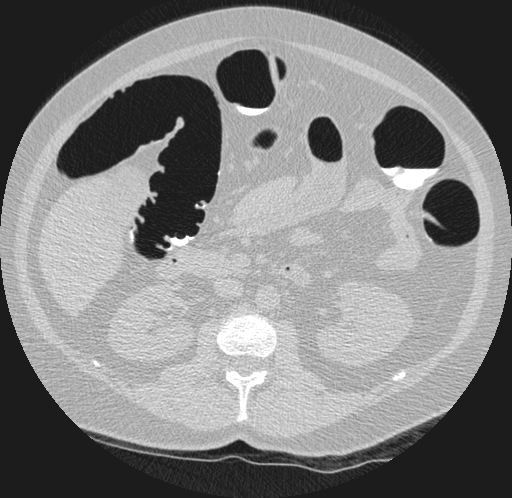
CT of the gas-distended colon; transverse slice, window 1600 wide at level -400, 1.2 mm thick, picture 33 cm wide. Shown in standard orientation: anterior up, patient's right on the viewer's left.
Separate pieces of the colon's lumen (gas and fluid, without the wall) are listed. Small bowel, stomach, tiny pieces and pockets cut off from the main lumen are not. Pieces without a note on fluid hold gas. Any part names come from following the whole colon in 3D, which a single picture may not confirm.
Pixels: a box is [left, top, right, bottom], an outline [x, y, x, y, ...], a point [x, y].
The fluid lies against the posterior wall of the bowel, so the patient is supine (lying on the back).
The slice lies about 9 cm above the iliac crests. The open lumen of the colon shows in 4 places.
Colonic loop, on the patient's right, at outline [159, 76, 189, 77, 210, 89, 219, 110, 220, 150, 213, 194, 193, 205, 204, 213, 196, 233, 179, 238, 165, 233, 169, 245, 154, 244, 163, 256, 147, 257, 136, 246, 135, 220, 143, 224, 140, 208, 148, 198, 156, 202, 150, 179, 165, 172, 159, 155, 184, 127, 184, 118, 178, 115, 161, 138, 139, 144, 103, 170, 71, 177, 57, 163, 77, 128, 117, 91]: 3.8 cm wide, gas-filled; some tagged residue lies along the wall. Colonic loop, near the midline, at [217, 50, 274, 114]: 3.3 cm wide, about 10% fluid, tagged bright, near 1210 HU, up to 8 mm deep, fluid at [234, 102, 266, 114]. Colonic loop, on the patient's left, at [374, 107, 443, 189]: 4.3 cm wide, 20% of it is fluid, contrast-tagged, about 1190 HU, up to 16 mm deep, fluid at [382, 165, 437, 189]. Colonic loop, on the patient's left, at [423, 180, 478, 245]: 2.8 cm wide.